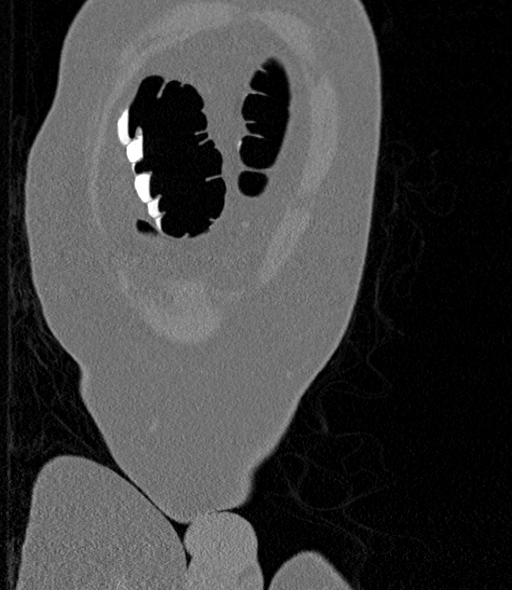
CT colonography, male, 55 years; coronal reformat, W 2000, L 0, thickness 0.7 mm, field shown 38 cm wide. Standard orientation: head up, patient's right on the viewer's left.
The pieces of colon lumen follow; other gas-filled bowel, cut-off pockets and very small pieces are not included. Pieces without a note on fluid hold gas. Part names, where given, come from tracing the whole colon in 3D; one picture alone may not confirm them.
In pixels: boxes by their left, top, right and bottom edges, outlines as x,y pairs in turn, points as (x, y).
The fluid lies against the right wall of the bowel, so the patient is in right lateral decubitus.
Colon lumen: 4 pieces.
Transverse colon running into the right colic (hepatic) flexure, on the patient's right, at outline (125,110,127,110,126,131,128,142,129,143,133,140,136,140,138,138,137,136,141,136,141,156,133,162,133,169,133,163,129,160,127,155,128,145,124,144,121,141,118,134,118,121): 1.1 cm wide, filled with fluid, contrast-tagged, about 1420 HU. Transverse colon running into the right colic (hepatic) flexure, on the patient's right, at (l=129, t=76, r=225, b=237): 4.2 cm wide, 5% of it is fluid, tagged (1360 HU), fluid at (l=135, t=175, r=159, b=216). Transverse colon, near the midline, at (l=238, t=170, r=267, b=196): 1.8 cm wide. Transverse colon, near the midline, at (l=240, t=59, r=290, b=168): 2.7 cm wide.